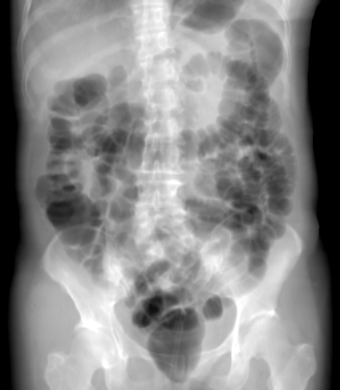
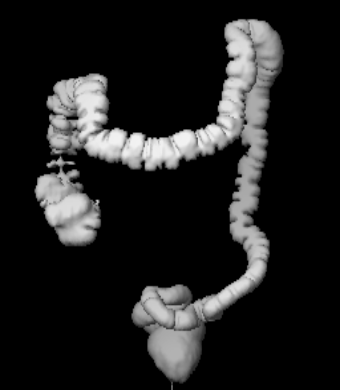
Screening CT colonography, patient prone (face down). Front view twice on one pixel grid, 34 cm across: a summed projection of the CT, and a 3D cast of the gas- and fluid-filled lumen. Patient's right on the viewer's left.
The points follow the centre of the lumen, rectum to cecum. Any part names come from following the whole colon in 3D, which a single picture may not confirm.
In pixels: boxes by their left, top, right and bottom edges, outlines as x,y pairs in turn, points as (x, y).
Rectum: (181, 380) to (190, 343) to (177, 322) to (161, 318).
Rectosigmoid region: (161, 318) to (149, 312) to (160, 310).
Sigmoid colon: (160, 310) to (180, 293) to (150, 298) to (168, 320) to (193, 313) to (215, 310) to (222, 301) to (254, 278).
Junction of the sigmoid and descending colon: (254, 278) to (259, 254) to (241, 229) to (242, 212).
Descending colon: (242, 212) to (250, 175) to (256, 137) to (258, 98) to (267, 62) to (267, 46).
Splenic flexure: (267, 46) to (240, 31) to (239, 44).
Transverse colon: (239, 44) to (241, 79) to (233, 114) to (213, 139) to (176, 152) to (136, 153) to (99, 144) to (92, 108) to (89, 99).
Right colic (hepatic) flexure: (89, 99) to (83, 87) to (63, 116).
Ascending colon: (63, 116) to (60, 151).
Upper cecum or lowest ascending colon: (60, 151) to (64, 191).
Cecum: (64, 191) to (68, 220).
Centerline length 131 cm. Lumen volume: 700 mL gas, under 10 mL fluid. The lumen is widest in the cecum (3.4 cm). Above the top of the iliac crests, the splenic flexure rises 18 cm and the hepatic flexure 12 cm.